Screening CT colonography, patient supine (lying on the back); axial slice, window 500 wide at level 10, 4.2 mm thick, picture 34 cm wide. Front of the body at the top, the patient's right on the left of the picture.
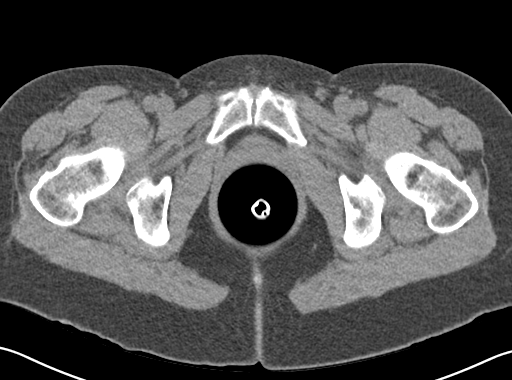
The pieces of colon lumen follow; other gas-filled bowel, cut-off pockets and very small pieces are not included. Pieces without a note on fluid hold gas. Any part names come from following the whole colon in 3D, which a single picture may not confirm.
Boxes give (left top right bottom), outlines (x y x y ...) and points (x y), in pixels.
The slice lies about 17 cm below the top of the iliac crests. The open lumen of the colon shows in one place.
1. Rectum, near the midline: (220 168 294 240) (without the non-lumen island at outline (258 196 263 196 267 199 273 208 273 215 270 221 263 225 257 224 253 221 248 212 250 204)); 2.2 cm wide; gas, with bright residue at its wall.